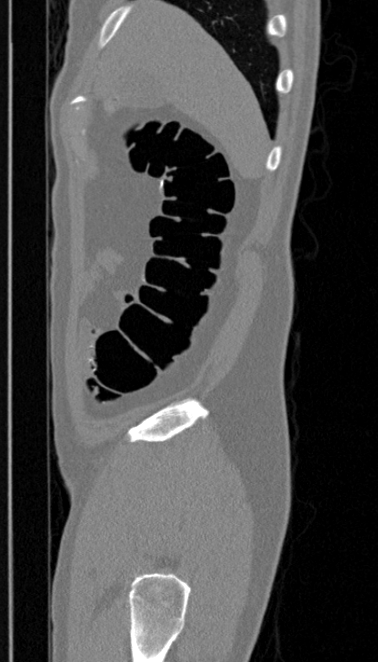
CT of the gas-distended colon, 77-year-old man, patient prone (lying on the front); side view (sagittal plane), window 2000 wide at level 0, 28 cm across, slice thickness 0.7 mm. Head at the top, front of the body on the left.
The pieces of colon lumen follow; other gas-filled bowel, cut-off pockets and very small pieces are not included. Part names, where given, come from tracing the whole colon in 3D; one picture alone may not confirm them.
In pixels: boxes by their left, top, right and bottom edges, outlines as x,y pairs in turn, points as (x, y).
The plane lies 13 cm right of the midline. One piece of colon lumen.
1. Colon: outline (150,122,160,124,156,134,178,123,174,141,185,128,191,130,212,146,205,158,220,153,228,176,217,181,230,180,234,198,226,212,205,209,225,224,220,232,199,233,217,237,219,262,207,268,215,279,198,293,207,296,206,310,191,327,188,346,162,369,154,363,156,373,146,385,121,391,95,374,98,362,89,360,90,346,117,331,152,363,119,326,121,316,137,304,170,325,169,317,140,300,142,286,167,291,149,283,146,265,159,258,191,267,184,256,154,251,163,237,151,235,150,222,182,218,162,208,164,201,177,200,165,195,164,184,178,167,165,164,161,175,152,176,148,161,142,172,131,163,136,142,128,146,127,134); 3.4 cm wide; under 5% fluid, up to 6 mm deep, fluid at (l=89, t=345, r=96, b=361).